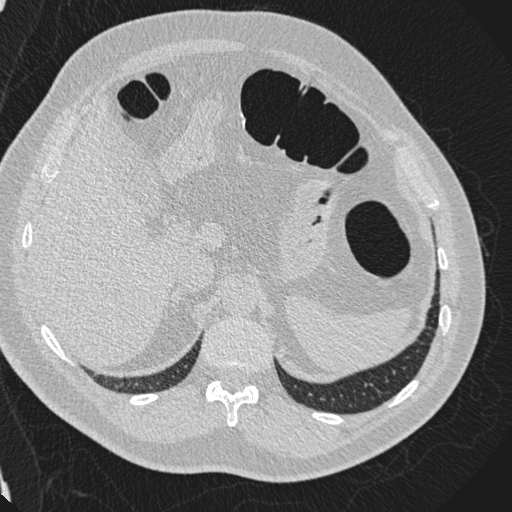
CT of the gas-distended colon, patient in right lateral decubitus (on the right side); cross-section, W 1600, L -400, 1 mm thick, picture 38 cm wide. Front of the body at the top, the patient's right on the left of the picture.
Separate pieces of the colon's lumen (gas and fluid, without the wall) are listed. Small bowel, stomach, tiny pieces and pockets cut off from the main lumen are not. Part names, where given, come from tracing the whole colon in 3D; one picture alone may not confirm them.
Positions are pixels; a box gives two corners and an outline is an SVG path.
Height: about 16 cm above the iliac crests. The open lumen of the colon shows in 5 places.
| Part | Side | Place | Width | Content |
| --- | --- | --- | --- | --- |
| right colic (hepatic) flexure | on the patient's right | x1=117 y1=80 x2=158 y2=118 | 2.4 cm | no fluid |
| right colic (hepatic) flexure | on the patient's right | x1=146 y1=73 x2=169 y2=99 | 1.3 cm | no fluid |
| transverse colon | on the patient's left | outline M262 69L280 71L297 79L299 91L305 86L302 95L309 87L321 92L324 104H334L354 124L357 143L334 165L323 168L307 162V155L301 161L289 157L277 145L279 134L269 145L254 139L241 115V91L246 79Z | 4.5 cm | no fluid |
| transverse colon near the left colic (splenic) flexure | on the patient's left | outline M359 147L364 148L366 151L367 161L365 164L360 169L351 173H344L338 171L337 167Z | 1.3 cm | filled with gas |
| left colic (splenic) flexure | on the patient's left | x1=345 y1=201 x2=409 y2=277 | 4.0 cm | no fluid |